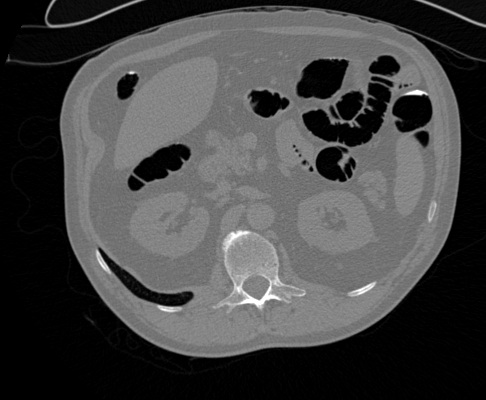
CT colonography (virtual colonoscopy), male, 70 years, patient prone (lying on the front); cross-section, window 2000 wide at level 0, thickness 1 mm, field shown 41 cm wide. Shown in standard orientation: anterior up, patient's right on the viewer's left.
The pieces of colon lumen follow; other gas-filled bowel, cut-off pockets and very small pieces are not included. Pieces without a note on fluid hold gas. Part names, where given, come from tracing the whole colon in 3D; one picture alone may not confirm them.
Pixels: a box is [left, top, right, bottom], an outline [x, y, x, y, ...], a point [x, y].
The slice lies about 10 cm above the top of the iliac crests. 6 separate pieces of colon lumen.
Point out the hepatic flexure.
On the patient's right, [128, 176, 143, 189], 0.9 cm wide; on the patient's right, outline [172, 145, 182, 145, 189, 150, 189, 155, 186, 159, 181, 156, 179, 157, 182, 163, 177, 169, 172, 170, 166, 168, 167, 174, 165, 176, 147, 181, 134, 172, 143, 160, 151, 157, 158, 150], 1.8 cm wide.
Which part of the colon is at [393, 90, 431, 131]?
Descending colon, 2.8 cm wide, fluid fills about 10%, tagged (1030 HU), up to 6 mm deep, fluid at [405, 90, 426, 96].
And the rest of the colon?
Transverse colon, on the patient's right, outline [131, 72, 133, 75, 136, 75, 137, 79, 131, 88, 131, 93, 128, 96, 121, 98, 118, 95, 118, 83, 122, 78, 124, 79, 126, 75, 130, 75], 1.2 cm wide.
Transverse colon, on the patient's left, [297, 60, 347, 98], 3.1 cm wide.
Descending colon, on the patient's left, [416, 131, 427, 145], 0.8 cm wide.